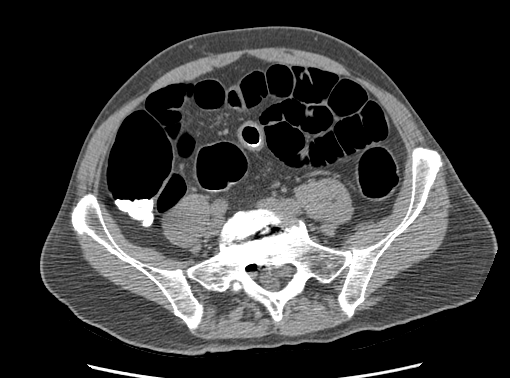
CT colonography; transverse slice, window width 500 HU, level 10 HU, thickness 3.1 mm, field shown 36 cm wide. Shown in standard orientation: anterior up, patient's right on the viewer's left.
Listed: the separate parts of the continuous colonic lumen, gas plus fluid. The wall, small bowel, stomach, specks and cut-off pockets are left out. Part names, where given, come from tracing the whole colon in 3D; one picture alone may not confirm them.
Positions are pixels; a box gives two corners and an outline is an SVG path.
Position: supine, as the fluid layers on the back side.
The slice lies about 3 cm below the top of the iliac crests. The open lumen of the colon shows in 4 places.
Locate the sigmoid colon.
On the patient's right, x1=198 y1=143 x2=245 y2=188, 2.5 cm wide, filled with gas; near the midline, x1=243 y1=128 x2=257 y2=142, 0.9 cm wide, gas-filled; some tagged residue lies along the wall.
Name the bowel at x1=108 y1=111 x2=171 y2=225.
Cecum, 4.2 cm wide, fluid fills about 15%, contrast-tagged, about 880 HU, up to 21 mm deep, fluid at x1=115 y1=196 x2=151 y2=225.
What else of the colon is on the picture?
Sigmoid-descending junction, on the patient's left, x1=360 y1=148 x2=397 y2=196, 2.5 cm wide, filled with gas.